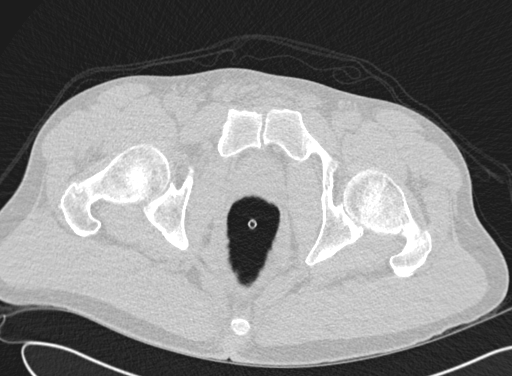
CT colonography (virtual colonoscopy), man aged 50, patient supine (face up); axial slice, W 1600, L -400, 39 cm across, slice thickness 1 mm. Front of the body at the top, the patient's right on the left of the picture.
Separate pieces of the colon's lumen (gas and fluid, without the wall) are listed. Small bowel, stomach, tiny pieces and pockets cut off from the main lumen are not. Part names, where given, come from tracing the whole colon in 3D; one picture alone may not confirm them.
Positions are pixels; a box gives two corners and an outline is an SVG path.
Level: about 16 cm below the top of the iliac crests. One piece of colon lumen.
Rectum, near the midline, at x1=228 y1=197 x2=278 y2=283: 3.8 cm wide, no fluid.